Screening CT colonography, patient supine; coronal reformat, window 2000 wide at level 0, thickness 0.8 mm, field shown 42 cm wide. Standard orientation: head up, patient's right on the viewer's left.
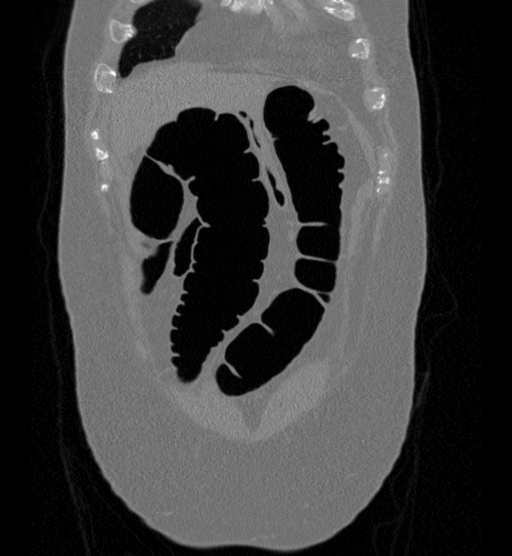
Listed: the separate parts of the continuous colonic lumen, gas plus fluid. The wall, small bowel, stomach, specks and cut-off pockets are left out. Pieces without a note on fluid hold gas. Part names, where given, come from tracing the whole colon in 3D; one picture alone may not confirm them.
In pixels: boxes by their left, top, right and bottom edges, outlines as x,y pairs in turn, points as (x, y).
5 separate pieces of colon lumen.
Ascending colon near the hepatic flexure, on the patient's right, at (l=131, t=157, r=182, b=238): 4.2 cm wide. Transverse colon running into the hepatic flexure, on the patient's right, at outline (192,108,211,110,214,121,231,114,243,126,248,146,242,152,250,152,258,165,251,180,259,181,267,196,261,226,268,243,259,260,262,271,251,280,258,290,251,306,235,315,233,327,220,330,222,338,188,380,173,362,180,354,172,349,171,332,178,329,172,322,181,315,182,295,189,293,184,281,195,271,200,229,211,225,189,187,196,177,182,178,147,151,162,127): 5.3 cm wide. Transverse colon, near the midline, at outline (292,289,310,294,323,308,311,336,282,370,258,386,239,394,224,392,217,381,222,365,235,377,242,377,227,361,227,347,251,324,260,325,273,336,274,331,263,322,262,314,279,295): 4.1 cm wide. Transverse colon, on the patient's left, at outline (288,86,311,97,313,105,306,120,315,124,322,119,327,123,321,134,329,138,321,143,335,143,336,152,343,158,342,167,336,170,343,177,337,184,341,192,335,259,303,254,297,244,303,226,328,224,299,219,287,174,276,151,278,138,266,126,264,108,268,95): 4.2 cm wide. Transverse colon, on the patient's left, at (l=295, t=258, r=335, b=291): 2.4 cm wide.